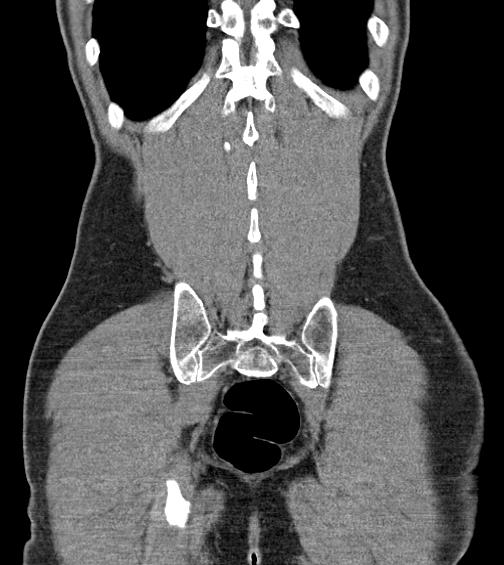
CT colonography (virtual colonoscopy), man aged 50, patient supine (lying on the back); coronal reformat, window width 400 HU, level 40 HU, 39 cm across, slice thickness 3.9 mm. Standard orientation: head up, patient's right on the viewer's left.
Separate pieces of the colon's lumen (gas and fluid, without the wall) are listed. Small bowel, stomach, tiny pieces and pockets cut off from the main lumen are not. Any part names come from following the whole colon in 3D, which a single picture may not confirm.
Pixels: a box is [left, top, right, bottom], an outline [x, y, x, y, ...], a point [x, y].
Colon lumen: one piece.
1. Rectum near the sigmoid colon, near the midline: [215, 381, 298, 470]; 3.3 cm wide; gas-filled, no fluid.